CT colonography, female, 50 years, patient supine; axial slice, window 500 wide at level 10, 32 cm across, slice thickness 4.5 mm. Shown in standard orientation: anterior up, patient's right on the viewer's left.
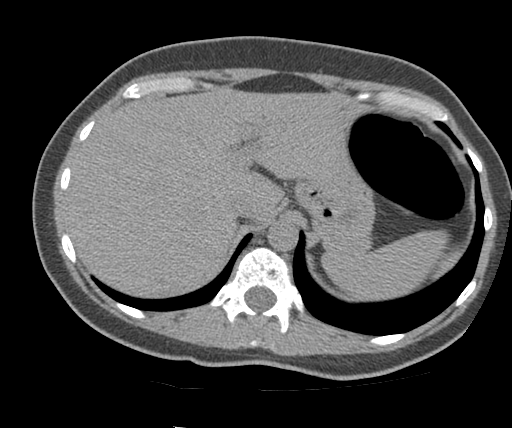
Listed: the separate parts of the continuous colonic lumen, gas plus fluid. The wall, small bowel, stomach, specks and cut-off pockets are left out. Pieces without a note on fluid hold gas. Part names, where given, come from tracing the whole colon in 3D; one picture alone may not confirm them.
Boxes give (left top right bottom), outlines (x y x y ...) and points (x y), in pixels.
Level: about 15 cm above the top of the iliac crests. Colon lumen: one piece.
1. Left colic (splenic) flexure running into the transverse colon, on the patient's left: (351 118 461 215); 4.3 cm wide.